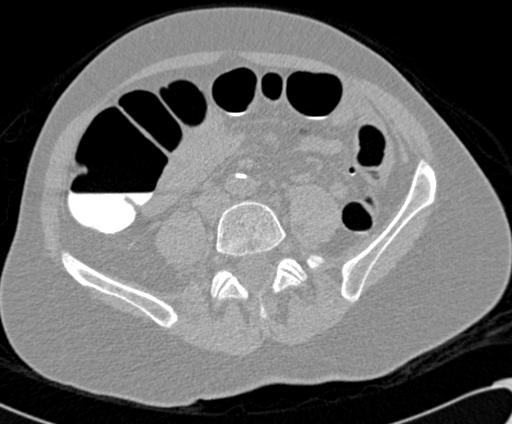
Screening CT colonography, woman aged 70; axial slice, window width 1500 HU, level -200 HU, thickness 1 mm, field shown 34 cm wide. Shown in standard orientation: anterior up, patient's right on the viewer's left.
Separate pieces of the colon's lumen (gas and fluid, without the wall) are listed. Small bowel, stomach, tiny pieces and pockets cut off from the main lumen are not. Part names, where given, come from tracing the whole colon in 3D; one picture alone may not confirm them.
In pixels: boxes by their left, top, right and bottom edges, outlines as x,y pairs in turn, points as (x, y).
Patient supine (lying on the back): fluid settles along the posterior wall.
Height: about 2 cm below the top of the iliac crests. Colon lumen: 8 pieces.
1. Ascending colon, on the patient's right: outline (113,107,167,160,148,200,134,207,133,220,108,233,81,224,72,214,69,195,74,180,89,170,76,159,80,141,95,117); 4.7 cm wide; 30% of it is fluid, contrast-tagged, about 750 HU, up to 29 mm deep, fluid at (l=69, t=190, r=152, b=233).
2. Ascending colon near the cecum, on the patient's right: outline (134,91,146,91,153,94,178,125,181,135,171,150,162,145,120,105,119,100); 2.0 cm wide; gas only.
3. Cecum near the ascending colon, on the patient's right: (l=160, t=81, r=205, b=124); 2.2 cm wide; filled with gas.
4. Transverse colon, near the midline: (l=213, t=68, r=255, b=111); 2.5 cm wide; gas-filled; some tagged residue lies along the wall.
5. Transverse colon, near the midline: (l=262, t=73, r=281, b=99); 1.3 cm wide; no fluid.
6. Transverse colon, on the patient's left: (l=287, t=72, r=341, b=115); 2.7 cm wide; gas, with bright residue at its wall.
7. Sigmoid colon, on the patient's left: (l=343, t=203, r=371, b=229); 1.6 cm wide; gas-filled, no fluid.
8. Sigmoid colon, on the patient's left: (l=358, t=126, r=384, b=165); 1.6 cm wide; gas-filled, no fluid.
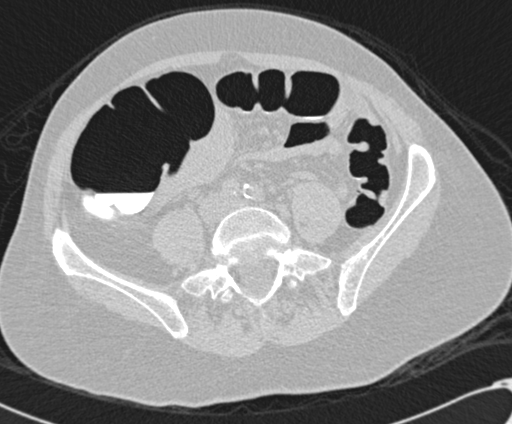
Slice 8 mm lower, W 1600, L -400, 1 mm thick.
4 separate pieces of colon lumen.
1. Stretch from the ascending colon to the cecum, on the patient's right: outline (172,72,195,77,207,90,213,106,208,131,188,140,176,170,170,172,166,161,160,166,158,183,142,209,132,213,116,211,111,219,95,216,84,204,84,194,91,199,95,190,79,186,71,171,74,149,82,132,103,106,114,109,114,96,130,87,140,88,162,112,146,84); 5.7 cm wide; about 10% fluid, tagged bright, near 780 HU, up to 19 mm deep, fluid at (l=84, t=191, r=152, b=219).
2. Transverse colon, near the midline: (l=217, t=70, r=338, b=115); 2.8 cm wide; gas, with bright residue at its wall.
3. Sigmoid colon, on the patient's left: outline (361,194,369,199,376,201,383,208,383,211,373,223,362,226,354,226,347,221,346,213,349,209,357,204,357,199); 1.6 cm wide; no fluid.
4. Sigmoid colon, on the patient's left: outline (359,119,366,120,373,127,379,126,384,134,385,147,380,150,382,156,378,157,376,161,386,169,387,187,382,188,377,194,371,189,362,187,362,184,368,182,367,176,353,175,350,170,350,154,355,150,363,153,370,149,369,143,365,140,358,142,348,140); 1.6 cm wide; filled with gas.
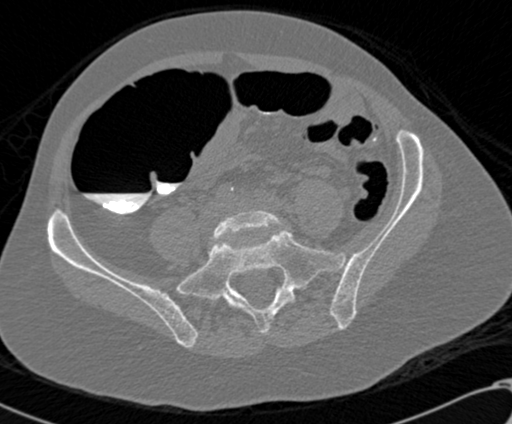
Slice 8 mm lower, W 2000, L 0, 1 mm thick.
4 separate pieces of colon lumen.
1. Stretch from the ascending colon to the cecum, on the patient's right: outline (172,69,215,74,225,81,230,98,229,109,198,154,189,152,191,164,181,184,168,194,160,194,156,189,158,174,150,170,149,196,138,209,127,213,117,213,84,196,73,179,71,167,84,124,124,87,135,88,135,82,142,78); 5.7 cm wide; fluid fills about 10%, tagged (940 HU), up to 16 mm deep, fluid at (l=156, t=180, r=181, b=194) and (l=83, t=190, r=150, b=213).
2. Transverse colon, near the midline: (l=234, t=71, r=329, b=115); 2.7 cm wide; gas only.
3. Sigmoid colon, on the patient's left: outline (356,116,361,117,369,122,371,130,362,142,352,136,349,139,349,143,344,144,339,139,339,133,344,127,350,124,352,122,352,119); 1.3 cm wide; gas-filled, no fluid.
4. Sigmoid colon, on the patient's left: outline (372,162,379,162,382,165,385,170,385,180,387,183,375,213,366,219,361,219,356,216,355,207,361,200,365,200,368,197,369,192,364,187,364,184,370,177,366,173,359,171,358,167,362,163); 1.3 cm wide; gas only.